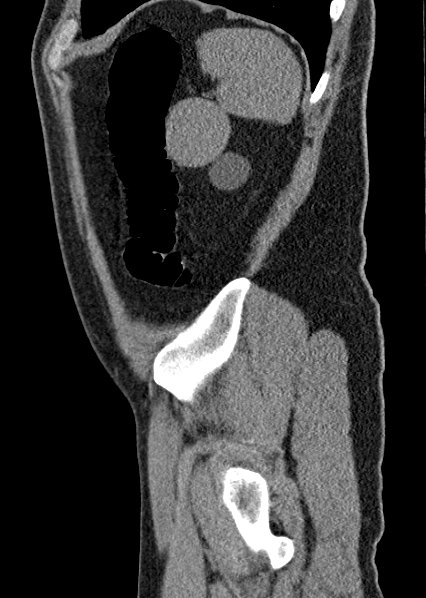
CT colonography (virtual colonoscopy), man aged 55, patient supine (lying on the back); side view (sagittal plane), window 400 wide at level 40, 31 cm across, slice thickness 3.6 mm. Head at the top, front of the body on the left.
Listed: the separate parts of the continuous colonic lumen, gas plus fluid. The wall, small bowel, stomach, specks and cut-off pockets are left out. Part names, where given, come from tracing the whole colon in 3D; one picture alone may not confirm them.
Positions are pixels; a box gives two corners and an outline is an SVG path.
The plane lies 11 cm left of the midline. Colon lumen: one piece.
Descending colon running into the left colic (splenic) flexure at x1=108 y1=30 x2=180 y2=284: 4.6 cm wide, no fluid.